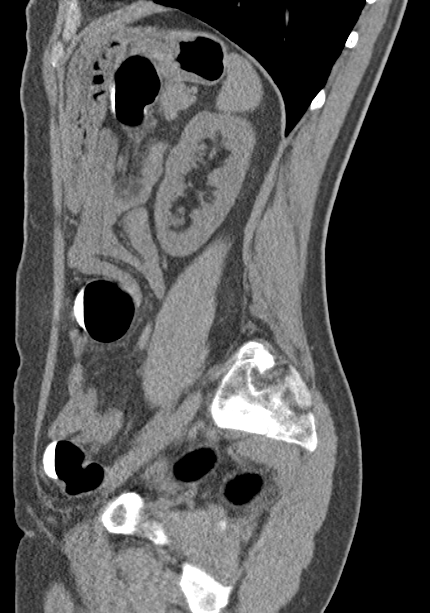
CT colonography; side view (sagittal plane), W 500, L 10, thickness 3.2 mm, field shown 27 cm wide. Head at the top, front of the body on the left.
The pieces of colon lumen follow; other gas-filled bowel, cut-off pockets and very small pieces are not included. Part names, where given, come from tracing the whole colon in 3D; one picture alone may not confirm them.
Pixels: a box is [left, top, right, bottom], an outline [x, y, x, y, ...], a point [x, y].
The fluid lies against the anterior wall of the bowel, so the patient is prone.
The plane lies 5 cm left of the midline. 5 separate pieces of colon lumen.
1. Sigmoid colon: outline [53, 442, 57, 444, 67, 442, 75, 447, 81, 454, 78, 464, 82, 471, 87, 470, 92, 464, 98, 466, 101, 475, 95, 486, 71, 492, 68, 489, 69, 484, 62, 475, 57, 475, 54, 478, 48, 474, 45, 469, 44, 458, 48, 447]; 2.1 cm wide; fluid fills about 20%, contrast-tagged, about 940 HU, up to 9 mm deep, fluid at [44, 442, 58, 478].
2. Transverse colon: [74, 283, 132, 340]; 3.1 cm wide; about 15% fluid, contrast-tagged, about 460 HU, up to 8 mm deep, fluid at [74, 289, 86, 326].
3. Splenic flexure running into the transverse colon: [112, 58, 157, 122]; 2.6 cm wide; about 5% fluid, tagged bright, near 310 HU, up to 3 mm deep, fluid at [112, 83, 116, 110].
4. Sigmoid colon: outline [198, 452, 206, 452, 210, 456, 211, 462, 207, 466, 207, 468, 202, 470, 200, 473, 194, 475, 193, 477, 182, 477, 178, 473, 178, 466, 190, 456, 195, 455]; 1.2 cm wide; no fluid.
5. Rectum near the sigmoid colon: [230, 478, 255, 501]; 1.1 cm wide; gas-filled, no fluid.